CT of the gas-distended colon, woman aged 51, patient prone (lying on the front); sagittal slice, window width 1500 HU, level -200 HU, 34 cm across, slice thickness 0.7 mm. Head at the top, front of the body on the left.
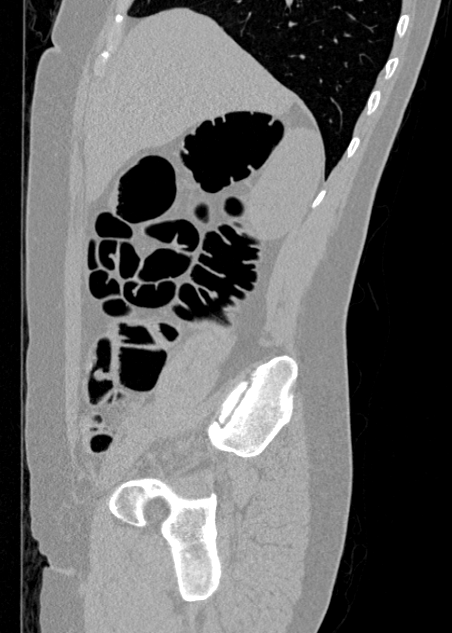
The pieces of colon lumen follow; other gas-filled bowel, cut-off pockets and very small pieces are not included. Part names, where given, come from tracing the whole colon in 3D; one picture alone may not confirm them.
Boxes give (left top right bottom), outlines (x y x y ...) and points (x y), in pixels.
The plane lies 6 cm right of the midline. The open lumen of the colon shows in 6 places.
1. Cecum: outline (121 324 124 324 127 327 144 328 150 336 152 342 125 342 125 340 129 340 130 338 127 335 120 333 119 327 116 332 113 331 110 327 110 325 116 325 119 327); 1.3 cm wide; fluid fills about 10%, up to 7 mm deep, fluid at (110 325 119 332).
2. Cecum: (110 347 165 390); 2.8 cm wide; about 5% fluid, up to 8 mm deep, fluid at (111 354 121 362) and (110 371 120 376).
3. Transverse colon: (117 156 175 222); 4.0 cm wide; gas-filled, no fluid.
4. Ascending colon near the cecum: outline (222 225 253 240 247 246 258 250 256 258 241 261 254 265 252 287 234 283 243 296 231 293 219 317 211 313 183 318 175 312 175 306 191 310 179 297 183 285 192 286 204 305 208 304 199 288 213 301 219 297 191 274 197 264 220 278 226 276 199 260 200 254 213 257 203 249 207 233 232 244 219 230); 2.1 cm wide; gas-filled, no fluid.
5. Transverse colon running into the hepatic flexure: outline (233 112 270 115 267 124 271 126 278 121 283 128 281 137 261 165 257 168 246 165 247 176 234 180 231 175 229 183 219 190 206 191 183 161 181 154 189 153 185 138 194 136 203 122 210 121 214 126 215 119 221 118 224 123 225 115); 4.0 cm wide; gas only.
6. Ascending colon: (225 198 241 215); 1.1 cm wide; gas-filled, no fluid.